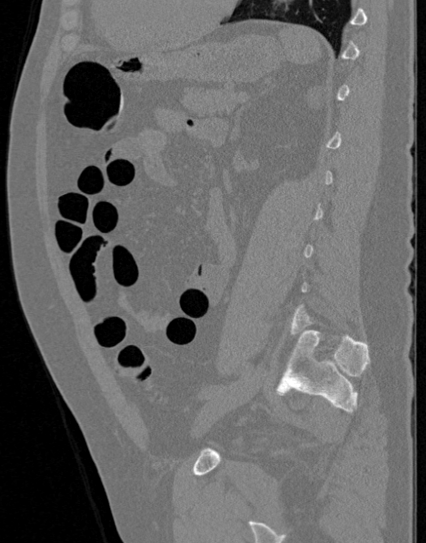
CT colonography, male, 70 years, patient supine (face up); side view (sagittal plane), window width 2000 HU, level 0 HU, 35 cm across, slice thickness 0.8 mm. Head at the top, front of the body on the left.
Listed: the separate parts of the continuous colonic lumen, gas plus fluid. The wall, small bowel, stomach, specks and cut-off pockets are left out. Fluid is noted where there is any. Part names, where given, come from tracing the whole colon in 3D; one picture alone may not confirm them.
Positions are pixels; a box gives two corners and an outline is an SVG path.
The plane lies 4 cm left of the midline. The open lumen of the colon shows in 3 places.
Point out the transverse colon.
x1=64 y1=62 x2=123 y2=130, 4.0 cm wide, a little fluid, tagged bright, near 370 HU, up to 5 mm deep, fluid at x1=118 y1=93 x2=123 y2=110.
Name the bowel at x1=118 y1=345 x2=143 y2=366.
Sigmoid colon, 1.6 cm wide.
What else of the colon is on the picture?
Sigmoid colon, x1=138 y1=368 x2=150 y2=379, 0.6 cm wide.